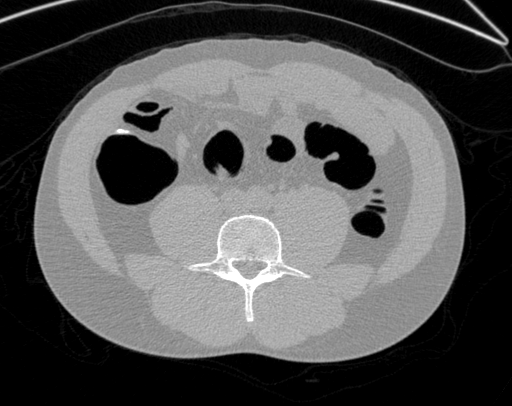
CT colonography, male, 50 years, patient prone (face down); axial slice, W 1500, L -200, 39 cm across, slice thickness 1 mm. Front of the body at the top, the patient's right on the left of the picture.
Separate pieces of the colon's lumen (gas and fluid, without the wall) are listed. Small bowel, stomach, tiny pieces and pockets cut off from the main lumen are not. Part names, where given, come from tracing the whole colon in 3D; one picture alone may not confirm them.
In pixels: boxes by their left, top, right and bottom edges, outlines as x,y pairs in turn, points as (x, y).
Height: about 1 cm above the top of the iliac crests. 4 separate pieces of colon lumen.
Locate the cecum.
On the patient's right, (l=97, t=135, r=177, b=203), 4.7 cm wide, gas-filled, no fluid.
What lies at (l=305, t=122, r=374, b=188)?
Sigmoid colon, 2.8 cm wide, gas-filled, no fluid.
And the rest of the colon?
Sigmoid colon, near the midline, (l=204, t=131, r=242, b=173), 2.3 cm wide, gas only.
Descending colon, on the patient's left, (l=352, t=211, r=383, b=236), 1.8 cm wide, gas only.